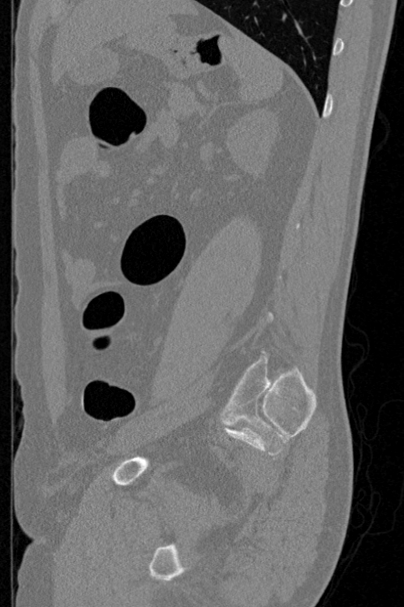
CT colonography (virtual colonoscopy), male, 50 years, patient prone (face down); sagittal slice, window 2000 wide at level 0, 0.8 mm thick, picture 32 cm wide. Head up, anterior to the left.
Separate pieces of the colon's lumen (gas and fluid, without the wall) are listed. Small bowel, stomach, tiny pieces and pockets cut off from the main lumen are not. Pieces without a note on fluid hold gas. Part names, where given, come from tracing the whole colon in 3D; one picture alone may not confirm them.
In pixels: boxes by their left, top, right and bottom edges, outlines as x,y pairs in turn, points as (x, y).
The plane lies 5 cm left of the midline. The open lumen of the colon shows in 5 places.
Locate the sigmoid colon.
(l=83, t=292, r=123, b=329), 2.5 cm wide; (l=84, t=381, r=134, b=420), 2.6 cm wide; (l=94, t=337, r=108, b=348), 0.8 cm wide; (l=121, t=215, r=184, b=284), 4.3 cm wide.
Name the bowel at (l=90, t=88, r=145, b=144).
Transverse colon, 3.7 cm wide.